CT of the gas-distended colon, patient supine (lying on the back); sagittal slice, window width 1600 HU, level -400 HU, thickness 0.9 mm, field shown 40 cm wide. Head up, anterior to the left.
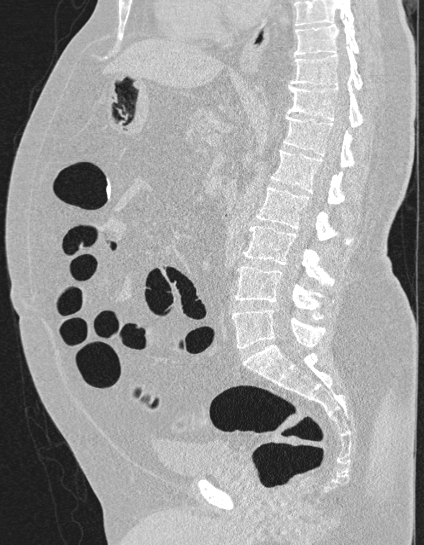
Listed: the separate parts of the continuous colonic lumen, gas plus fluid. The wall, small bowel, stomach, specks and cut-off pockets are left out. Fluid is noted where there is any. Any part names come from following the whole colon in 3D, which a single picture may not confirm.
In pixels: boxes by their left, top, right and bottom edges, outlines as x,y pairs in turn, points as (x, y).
The plane lies in the midline. Colon lumen: 5 pieces.
1. Transverse colon: (l=54, t=162, r=106, b=209); 4.0 cm wide; gas-filled; some tagged residue lies along the wall.
2. Sigmoid colon: (l=76, t=342, r=119, b=387); 3.7 cm wide.
3. Rectosigmoid region: (l=210, t=386, r=294, b=431); 4.2 cm wide.
4. Rectum: (l=253, t=443, r=322, b=486); 3.6 cm wide.
5. Rectum: outline (307,417,310,418,320,429,322,437,319,440,302,438,293,434,282,434,282,432,296,426,300,423,299,422,301,420); 1.8 cm wide.